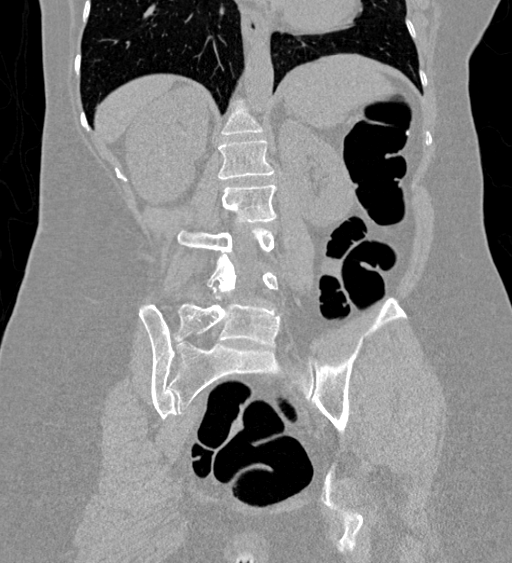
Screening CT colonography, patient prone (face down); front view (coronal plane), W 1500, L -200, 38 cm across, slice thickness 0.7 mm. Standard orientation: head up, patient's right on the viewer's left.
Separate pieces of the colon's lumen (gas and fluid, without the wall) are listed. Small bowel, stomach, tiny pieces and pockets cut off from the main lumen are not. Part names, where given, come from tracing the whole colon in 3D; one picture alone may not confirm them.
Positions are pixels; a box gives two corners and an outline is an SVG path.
5 separate pieces of colon lumen.
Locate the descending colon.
On the patient's left, x1=342 y1=242 x2=394 y2=307, 2.5 cm wide, filled with gas; on the patient's left, x1=344 y1=102 x2=410 y2=224, 3.1 cm wide, gas only.
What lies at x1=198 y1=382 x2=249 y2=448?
Sigmoid colon near the rectum, 2.3 cm wide, gas-filled, no fluid.
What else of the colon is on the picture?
Rectum near the sigmoid colon, near the midline, outline M255 401L268 404L283 428L249 443L255 448L278 438H293L312 468L311 478L303 488L265 505L243 501L233 489L244 473L272 472L270 465L252 462L238 468L226 481L214 474L217 454L245 427L244 412Z, 2.8 cm wide, no fluid.
Sigmoid colon, near the midline, x1=280 y1=402 x2=295 y2=419, 0.6 cm wide, no fluid.